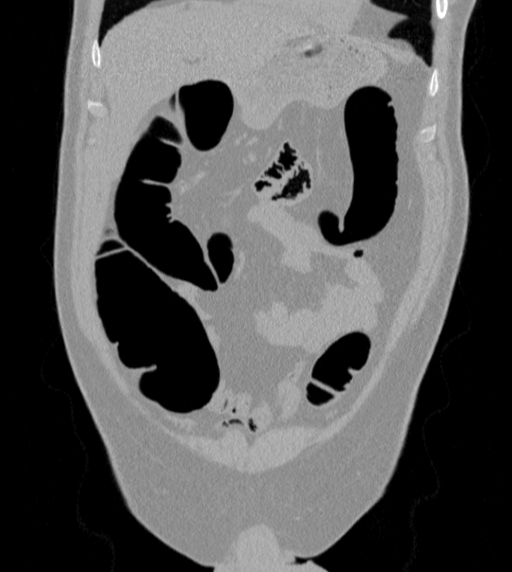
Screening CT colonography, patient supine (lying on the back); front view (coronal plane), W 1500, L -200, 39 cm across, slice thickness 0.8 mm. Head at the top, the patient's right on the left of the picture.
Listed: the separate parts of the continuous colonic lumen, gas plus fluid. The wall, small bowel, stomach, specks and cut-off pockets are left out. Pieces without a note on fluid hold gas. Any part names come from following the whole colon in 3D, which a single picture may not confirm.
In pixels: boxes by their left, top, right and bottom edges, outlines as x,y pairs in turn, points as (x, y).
8 separate pieces of colon lumen.
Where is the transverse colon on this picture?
On the patient's right, outline (158,118,171,124,177,133,177,140,158,139,174,147,180,161,170,181,145,177,140,181,166,187,170,199,164,203,169,209,167,221,178,221,194,237,213,276,215,289,204,289,160,270,119,233,115,218,119,184,133,150), 3.8 cm wide; near the midline, (l=208, t=234, r=232, b=281), 1.7 cm wide; splenic flexure running into the transverse colon, on the patient's left, outline (366,87,377,88,390,97,386,105,392,107,396,124,396,194,392,211,378,231,352,242,333,244,324,236,319,218,328,212,337,218,340,233,345,228,354,191,345,108,349,97), 3.7 cm wide.
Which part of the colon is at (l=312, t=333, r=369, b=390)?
Sigmoid colon, 2.5 cm wide.
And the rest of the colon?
Stretch from the ascending colon to the cecum, on the patient's right, outline (125,251,184,300,201,323,216,360,218,380,207,402,199,408,175,411,145,395,140,388,141,378,156,370,157,365,127,366,120,358,119,342,110,340,106,333,97,302,96,262), 5.8 cm wide.
Ascending colon, on the patient's right, (l=100, t=240, r=121, b=252), 0.6 cm wide.
Hepatic flexure, on the patient's right, (l=179, t=81, r=232, b=149), 3.6 cm wide.
Sigmoid colon, on the patient's left, outline (310,383,313,386,330,394,331,397,325,400,324,402,318,404,312,403,308,398,307,389), 1.2 cm wide.